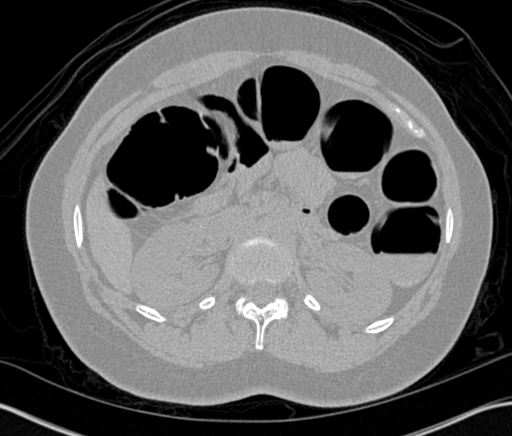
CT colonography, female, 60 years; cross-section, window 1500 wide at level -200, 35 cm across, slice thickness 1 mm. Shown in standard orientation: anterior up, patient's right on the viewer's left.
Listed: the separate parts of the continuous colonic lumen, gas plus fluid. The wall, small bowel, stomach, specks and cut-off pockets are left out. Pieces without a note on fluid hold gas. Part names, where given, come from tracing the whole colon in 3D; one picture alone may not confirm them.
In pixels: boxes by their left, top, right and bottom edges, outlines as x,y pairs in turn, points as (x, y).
The fluid lies against the back wall of the bowel, so the patient is supine (face up).
Height: about 12 cm above the top of the iliac crests. Colon lumen: 8 pieces.
1. Hepatic flexure running into the ascending colon, on the patient's right: (l=107, t=106, r=227, b=206); 5.2 cm wide.
2. Ascending colon, on the patient's right: outline (111,189,123,196,135,207,136,212,133,216,123,217,115,211,115,209,111,205,109,198,108,192); 1.1 cm wide.
3. Transverse colon, near the midline: (l=238, t=79, r=255, b=118); 1.1 cm wide.
4. Transverse colon, near the midline: (l=261, t=66, r=319, b=140); 4.0 cm wide.
5. Transverse colon, on the patient's left: (l=321, t=100, r=391, b=170); 3.7 cm wide.
6. Sigmoid colon, on the patient's left: (l=328, t=195, r=368, b=234); 2.5 cm wide.
7. Descending colon, on the patient's left: (l=371, t=207, r=439, b=285); 4.3 cm wide; about 40% fluid, not tagged, about 40 HU, up to 24 mm deep, fluid at (l=373, t=251, r=437, b=285).
8. Sigmoid colon, on the patient's left: (l=382, t=150, r=435, b=201); 3.3 cm wide.